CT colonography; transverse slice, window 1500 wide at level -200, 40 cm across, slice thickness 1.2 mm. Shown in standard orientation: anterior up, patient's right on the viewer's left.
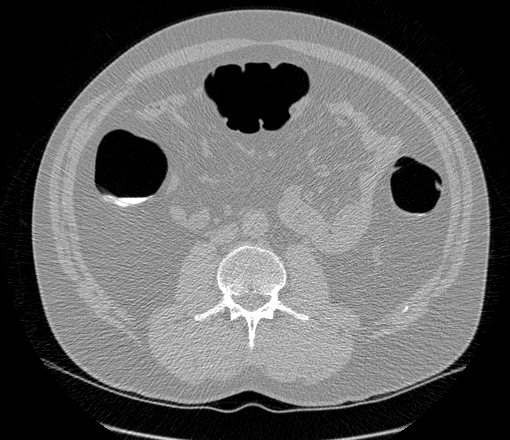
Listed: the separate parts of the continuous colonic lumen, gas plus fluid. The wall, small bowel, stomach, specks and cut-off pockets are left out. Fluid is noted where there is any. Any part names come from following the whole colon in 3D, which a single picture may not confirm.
Pixels: a box is [left, top, right, bottom], an outline [x, y, x, y, ...], a point [x, y].
Position: supine, as the fluid layers on the back side.
Height: about 6 cm above the top of the iliac crests. Colon lumen: 3 pieces.
Ascending colon, on the patient's right, at [95, 130, 166, 205]: 5.0 cm wide, fluid fills about 10%, tagged (660 HU), fluid at [101, 191, 147, 205]. Transverse colon, across the midline, at [205, 63, 308, 132]: 4.0 cm wide. Descending colon, on the patient's left, at [391, 157, 440, 212]: 3.4 cm wide.